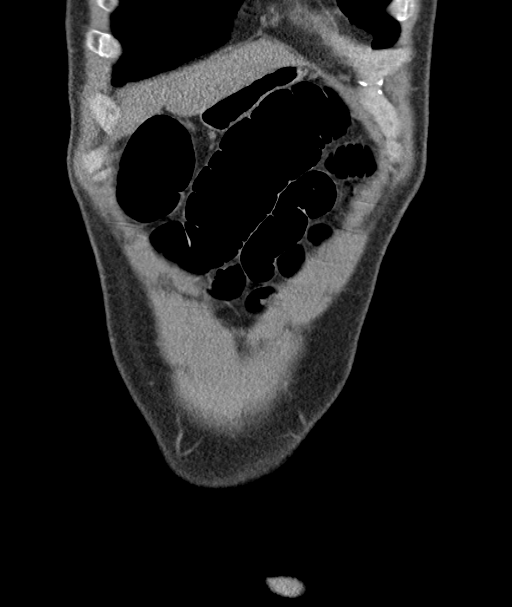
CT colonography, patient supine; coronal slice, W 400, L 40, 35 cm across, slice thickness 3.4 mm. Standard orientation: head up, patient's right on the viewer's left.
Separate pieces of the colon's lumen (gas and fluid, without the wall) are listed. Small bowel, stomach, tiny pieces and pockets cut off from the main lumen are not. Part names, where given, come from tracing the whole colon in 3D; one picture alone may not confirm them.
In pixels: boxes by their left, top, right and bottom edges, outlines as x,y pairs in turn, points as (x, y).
Colon lumen: 2 pieces.
Transverse colon running into the right colic (hepatic) flexure, on the patient's right, at (l=119, t=117, r=193, b=219): 4.6 cm wide, filled with gas. Transverse colon, across the midline, at outline (303,83,342,107,346,123,340,134,331,132,326,141,317,133,323,144,316,146,317,160,287,178,268,212,219,265,196,267,159,247,155,231,175,223,191,251,186,224,201,227,187,217,189,197,199,194,194,184,205,168,213,170,209,163,224,151,227,132,251,120,270,94,288,91,294,97,294,87): 4.9 cm wide, no fluid.